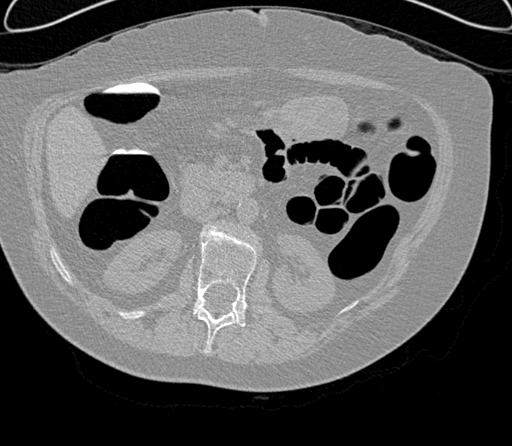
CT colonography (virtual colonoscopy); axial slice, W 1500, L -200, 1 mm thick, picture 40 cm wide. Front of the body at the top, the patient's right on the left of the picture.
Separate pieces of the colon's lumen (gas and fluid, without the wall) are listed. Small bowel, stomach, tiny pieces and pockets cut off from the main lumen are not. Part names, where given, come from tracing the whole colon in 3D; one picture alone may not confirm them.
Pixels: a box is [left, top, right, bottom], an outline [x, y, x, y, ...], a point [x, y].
The fluid lies against the anterior wall of the bowel, so the patient is prone (face down).
The slice lies about 8 cm above the iliac crests. The open lumen of the colon shows in 5 places.
| Part | Side | Place | Width | Content |
| --- | --- | --- | --- | --- |
| loop of colon | on the patient's right | [79, 199, 157, 249] | 3.4 cm | gas only |
| loop of colon | on the patient's right | [84, 82, 158, 122] | 3.0 cm | fluid fills about 25%, contrast-tagged, about 700 HU, up to 11 mm deep, fluid at [92, 82, 158, 95] |
| loop of colon | on the patient's right | [97, 149, 168, 200] | 3.0 cm | about 5% fluid, tagged (680 HU), up to 5 mm deep, fluid at [113, 149, 147, 155] |
| loop of colon | on the patient's left | outline [381, 206, 393, 207, 397, 212, 398, 222, 380, 259, 360, 275, 350, 278, 335, 275, 329, 266, 330, 253, 360, 217] | 3.2 cm | gas-filled, no fluid |
| loop of colon | on the patient's left | [389, 136, 435, 201] | 3.2 cm | no fluid |